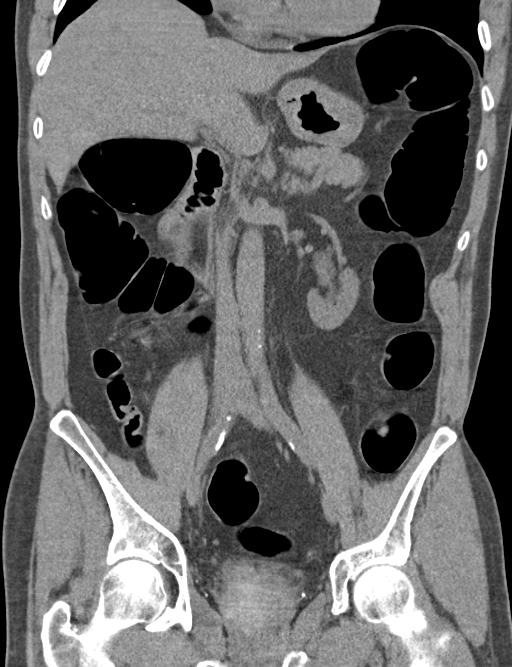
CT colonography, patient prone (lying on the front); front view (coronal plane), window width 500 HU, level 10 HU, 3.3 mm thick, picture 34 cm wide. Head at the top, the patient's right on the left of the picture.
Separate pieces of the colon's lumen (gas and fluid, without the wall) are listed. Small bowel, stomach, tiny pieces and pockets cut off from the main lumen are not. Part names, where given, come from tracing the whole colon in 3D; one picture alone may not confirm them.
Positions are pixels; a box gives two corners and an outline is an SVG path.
The open lumen of the colon shows in 12 places.
1. Ascending colon, on the patient's right: outline M74 191L83 194L82 213L104 216L95 201L100 200L115 217L117 235H121L123 224H127L132 228L129 246L139 239L146 249L144 259L113 297L97 302H90L86 298L88 290L81 287L87 277L71 257L66 228L60 220V200Z; 3.5 cm wide; no fluid.
2. Transverse colon running into the right colic (hepatic) flexure, on the patient's right: x1=80 y1=140 x2=190 y2=213; 4.3 cm wide; filled with gas.
3. Cecum-ascending junction, on the patient's right: outline M150 260L163 261V269L151 303L146 308L144 306L136 309L123 308L120 303L122 296Z; 1.7 cm wide; filled with gas.
4. Cecum near the ascending colon, on the patient's right: x1=156 y1=266 x2=191 y2=310; 1.9 cm wide; no fluid.
5. Upper rectum or lowest sigmoid colon, near the midline: x1=209 y1=462 x2=257 y2=521; 2.6 cm wide; gas only.
6. Sigmoid colon, near the midline: x1=244 y1=530 x2=284 y2=553; 1.2 cm wide; gas only.
7. Splenic flexure, on the patient's left: x1=359 y1=30 x2=470 y2=108; 3.4 cm wide; gas only.
8. Transverse colon, on the patient's left: x1=362 y1=199 x2=388 y2=230; 1.4 cm wide; gas-filled, no fluid.
9. Sigmoid-descending junction, on the patient's left: outline M401 418L407 419L414 431V438L409 450L395 468L390 470L374 468L365 456L363 449L365 437L373 435L379 440L387 439L393 432L395 420Z; 2.1 cm wide; gas-filled, no fluid.
10. Descending colon, on the patient's left: x1=375 y1=245 x2=422 y2=320; 3.1 cm wide; gas-filled, no fluid.
11. Transverse colon, on the patient's left: x1=385 y1=102 x2=466 y2=233; 4.3 cm wide; gas-filled, no fluid.
12. Descending colon, on the patient's left: x1=385 y1=333 x2=431 y2=388; 2.5 cm wide; gas only.